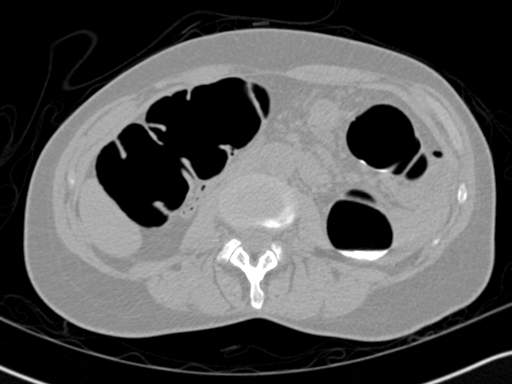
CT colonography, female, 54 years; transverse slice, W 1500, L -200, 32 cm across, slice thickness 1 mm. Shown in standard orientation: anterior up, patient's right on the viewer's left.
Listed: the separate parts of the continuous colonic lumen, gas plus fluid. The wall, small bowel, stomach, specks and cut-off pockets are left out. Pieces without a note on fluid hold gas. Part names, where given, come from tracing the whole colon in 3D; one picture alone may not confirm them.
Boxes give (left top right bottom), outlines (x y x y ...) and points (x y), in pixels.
Patient supine: fluid settles along the posterior wall.
The slice lies about 5 cm above the iliac crests. 5 separate pieces of colon lumen.
1. Loop of colon, on the patient's right: outline (227 78 244 82 246 95 259 118 257 130 238 148 229 143 218 144 226 159 219 172 208 178 200 178 190 160 181 156 184 167 179 170 188 187 183 200 173 209 154 200 151 205 166 217 165 221 151 226 138 223 98 178 96 164 102 149 113 142 120 158 125 159 127 152 118 136 131 124 142 126 162 146 164 143 150 128 165 132 167 127 146 120 150 107 183 90 189 101 195 87); 3.8 cm wide.
2. Loop of colon, near the midline: (253 85 268 115); 0.7 cm wide.
3. Loop of colon, on the patient's left: (327 201 391 259); 3.3 cm wide; about 15% fluid, tagged bright, near 860 HU, up to 7 mm deep, fluid at (338 248 387 259).
4. Loop of colon, on the patient's left: (347 105 419 173); 3.6 cm wide.
5. Loop of colon, on the patient's left: (407 156 425 177); 0.7 cm wide.
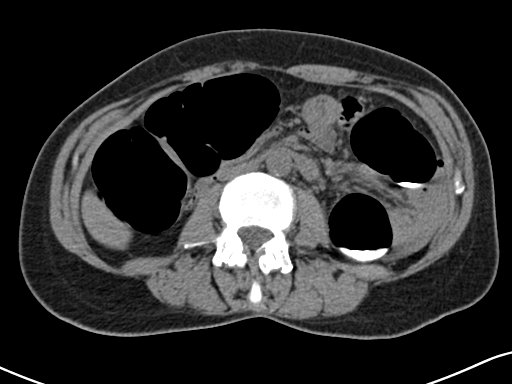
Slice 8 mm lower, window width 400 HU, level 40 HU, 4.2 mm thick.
The open lumen of the colon shows in 4 places.
1. Loop of colon, on the patient's right: (93 129 184 231); 4.5 cm wide.
2. Loop of colon, on the patient's right: outline (239 75 259 77 271 84 277 93 277 108 269 123 235 156 225 157 212 142 202 141 217 163 210 172 195 173 165 133 155 133 146 126 147 113 157 102 175 93 179 94 179 108 183 111 184 92 189 87 198 84 202 90 211 81); 4.3 cm wide.
3. Loop of colon, on the patient's left: (331 195 389 258); 3.0 cm wide; about 10% fluid, contrast-tagged, about 860 HU, up to 9 mm deep, fluid at (351 245 387 258).
4. Loop of colon, on the patient's left: (352 110 433 186); 3.3 cm wide; under 5% fluid, tagged (770 HU), up to 4 mm deep, fluid at (399 181 423 186).
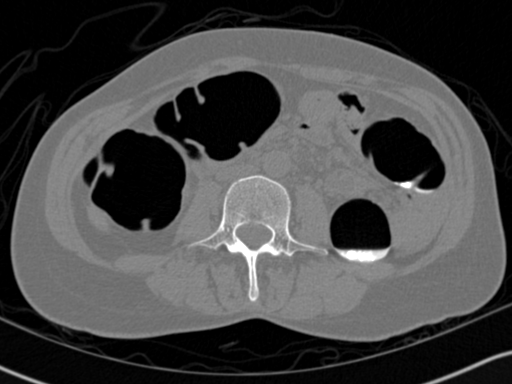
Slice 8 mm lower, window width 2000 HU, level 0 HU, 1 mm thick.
Colon lumen: 5 pieces.
1. Loop of colon, on the patient's right: (84 159 96 183); 0.7 cm wide.
2. Loop of colon, on the patient's right: (92 130 184 229); 4.3 cm wide.
3. Loop of colon, near the midline: outline (236 72 251 72 265 78 279 100 277 115 253 143 247 145 240 140 236 154 216 159 203 144 185 137 183 142 197 150 196 156 192 156 183 144 158 128 157 111 169 102 175 120 180 121 176 98 185 89 192 88 202 105 206 99 199 84); 4.2 cm wide.
4. Loop of colon, on the patient's left: (331 199 389 262); 3.5 cm wide; about 20% fluid, tagged (1030 HU), up to 10 mm deep, fluid at (336 246 388 262).
5. Loop of colon, on the patient's left: outline (396 118 404 120 426 137 443 165 440 183 429 192 414 189 420 188 428 169 414 176 412 187 406 188 376 167 370 150 367 155 363 152 365 131 377 122); 3.3 cm wide; about 5% fluid, contrast-tagged, about 980 HU, up to 6 mm deep, fluid at (395 180 412 188) and (414 187 431 193).